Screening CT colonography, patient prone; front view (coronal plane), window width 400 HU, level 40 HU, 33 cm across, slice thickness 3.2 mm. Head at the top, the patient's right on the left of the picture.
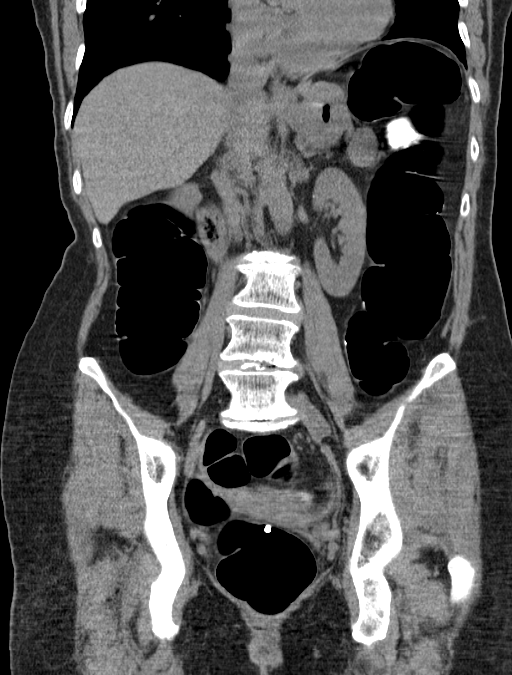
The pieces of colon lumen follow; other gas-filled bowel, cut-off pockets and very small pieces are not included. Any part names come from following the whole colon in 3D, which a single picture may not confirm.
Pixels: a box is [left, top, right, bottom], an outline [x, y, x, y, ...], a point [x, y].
The open lumen of the colon shows in 8 places.
1. Colon, on the patient's right: [114, 207, 205, 373]; 4.5 cm wide; filled with gas.
2. Rectum, near the midline: [217, 524, 314, 612]; 4.5 cm wide; filled with gas.
3. Colon, near the midline: [245, 437, 288, 475]; 1.9 cm wide; filled with gas.
4. Colon, on the patient's left: outline [359, 315, 366, 315, 388, 334, 380, 342, 383, 349, 390, 344, 398, 344, 405, 351, 407, 365, 404, 374, 380, 391, 365, 388, 362, 384, 367, 380, 364, 376, 355, 375, 351, 366, 346, 338, 351, 321]; 2.4 cm wide; gas-filled, no fluid.
5. Colon, on the patient's left: [349, 42, 459, 119]; 3.5 cm wide; gas only.
6. Colon, on the patient's left: [363, 154, 449, 336]; 4.4 cm wide; no fluid.
7. Colon, on the patient's left: [390, 122, 413, 143]; 1.3 cm wide; fluid-filled, almost no gas, tagged (860 HU).
8. Colon, on the patient's left: [419, 107, 436, 124]; 0.9 cm wide; gas-filled, no fluid.